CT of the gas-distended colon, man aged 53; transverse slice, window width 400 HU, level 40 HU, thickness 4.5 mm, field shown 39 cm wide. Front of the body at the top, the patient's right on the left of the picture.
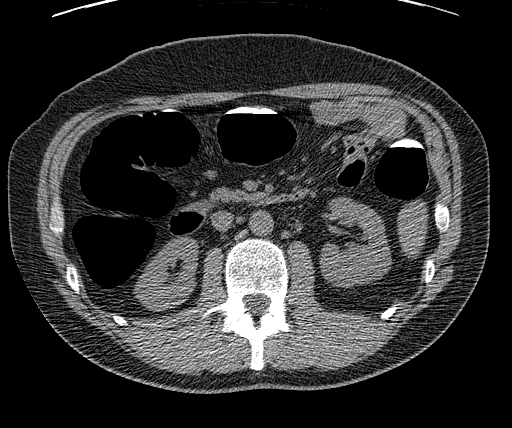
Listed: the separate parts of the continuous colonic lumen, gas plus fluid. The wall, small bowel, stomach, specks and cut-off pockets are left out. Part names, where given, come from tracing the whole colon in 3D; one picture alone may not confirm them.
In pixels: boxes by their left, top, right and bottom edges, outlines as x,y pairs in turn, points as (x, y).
Patient prone (lying on the front): fluid settles along the front wall.
Height: about 9 cm above the iliac crests. The open lumen of the colon shows in 5 places.
1. Colonic loop, on the patient's right: (l=74, t=217, r=144, b=285); 3.9 cm wide; no fluid.
2. Colonic loop, on the patient's right: (l=81, t=110, r=190, b=214); 4.0 cm wide; gas-filled, no fluid.
3. Colonic loop, on the patient's right: outline (131,220,139,220,150,227,152,232,152,239,147,247,144,245,133,229,133,226,129,223,131,222); 1.1 cm wide; gas-filled, no fluid.
4. Colonic loop, near the midline: (l=218, t=108, r=294, b=163); 4.2 cm wide; about 10% fluid, tagged bright, near 1090 HU, up to 6 mm deep, fluid at (l=226, t=108, r=275, b=115).
5. Colonic loop, on the patient's left: (l=375, t=140, r=427, b=197); 3.7 cm wide; 10% of it is fluid, tagged bright, near 1440 HU, up to 8 mm deep, fluid at (l=391, t=140, r=421, b=149).